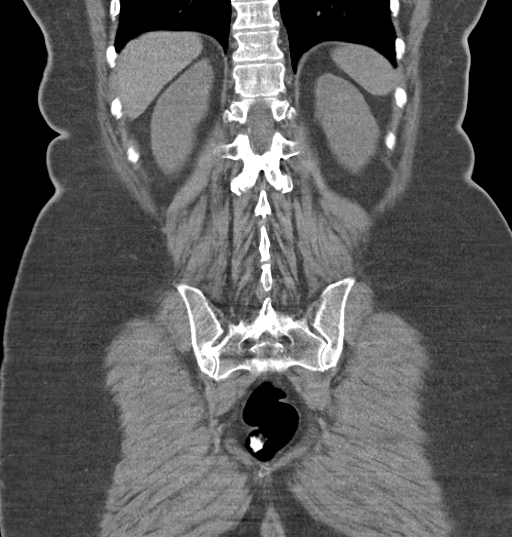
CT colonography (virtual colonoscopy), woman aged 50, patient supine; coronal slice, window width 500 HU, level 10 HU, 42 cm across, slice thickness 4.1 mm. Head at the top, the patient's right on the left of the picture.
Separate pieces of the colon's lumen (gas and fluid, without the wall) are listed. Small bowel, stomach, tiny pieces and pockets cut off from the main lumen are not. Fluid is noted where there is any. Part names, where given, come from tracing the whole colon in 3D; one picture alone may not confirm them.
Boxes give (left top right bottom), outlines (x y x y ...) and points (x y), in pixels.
One piece of colon lumen.
1. Rectum, near the midline: outline (264 387 280 395 276 401 290 406 296 418 294 428 287 439 267 455 262 456 257 453 258 450 252 450 249 446 250 436 261 428 258 424 246 421 245 410 252 396); 3.0 cm wide; fluid fills about 15%, contrast-tagged, about 560 HU, fluid at (249 431 269 450).